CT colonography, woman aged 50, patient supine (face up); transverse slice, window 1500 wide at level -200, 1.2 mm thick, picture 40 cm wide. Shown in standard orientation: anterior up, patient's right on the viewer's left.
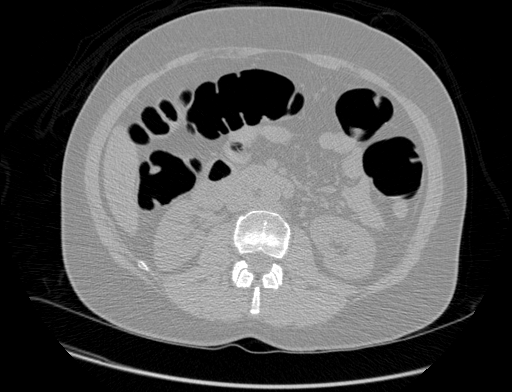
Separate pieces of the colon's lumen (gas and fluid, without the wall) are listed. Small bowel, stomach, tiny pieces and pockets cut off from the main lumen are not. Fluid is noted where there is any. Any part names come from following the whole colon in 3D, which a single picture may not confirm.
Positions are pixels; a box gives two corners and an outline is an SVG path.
Level: about 8 cm above the iliac crests. The open lumen of the colon shows in 8 places.
Cecum near the ascending colon, on the patient's right, at x1=130 y1=125 x2=147 y2=143: 1.1 cm wide. Ascending colon, on the patient's right, at outline M156 151L180 159L195 179L188 190L171 198L167 203L162 204L152 197L150 200L152 207L148 209L140 206L138 200L141 183L140 167L146 162L149 175L160 172L162 167L154 164L150 159Z: 2.5 cm wide. Cecum, on the patient's right, at outline M146 108H152L155 110L161 120L167 125L168 130L166 132L154 133L145 124L142 119V113Z: 1.3 cm wide. Cecum, on the patient's right, at x1=160 y1=101 x2=176 y2=120: 0.8 cm wide. Transverse colon, near the midline, at x1=188 y1=70 x2=293 y2=138: 3.5 cm wide. Transverse colon, on the patient's left, at x1=290 y1=94 x2=302 y2=113: 0.7 cm wide. Transverse colon, on the patient's left, at outline M355 89L372 91L374 95L371 98L377 108L383 97L390 102L392 108L390 117L366 139H362L366 130L360 127L350 125L348 127L349 134L346 133L336 113V105L340 97Z: 2.9 cm wide. Descending colon, on the patient's left, at x1=363 y1=137 x2=421 y2=197: 3.3 cm wide.